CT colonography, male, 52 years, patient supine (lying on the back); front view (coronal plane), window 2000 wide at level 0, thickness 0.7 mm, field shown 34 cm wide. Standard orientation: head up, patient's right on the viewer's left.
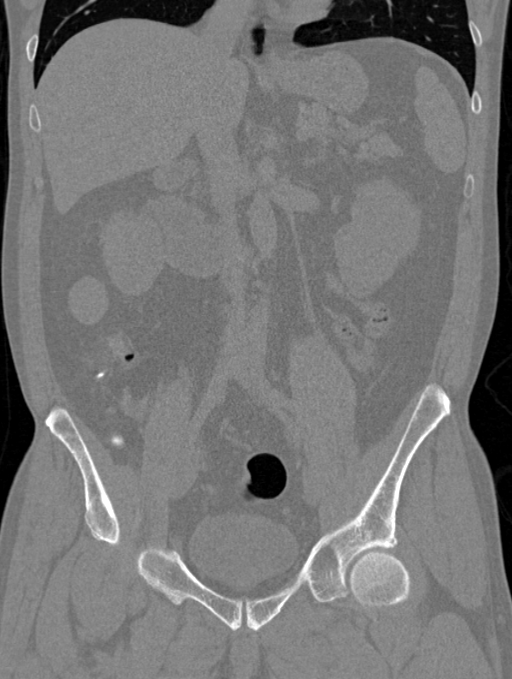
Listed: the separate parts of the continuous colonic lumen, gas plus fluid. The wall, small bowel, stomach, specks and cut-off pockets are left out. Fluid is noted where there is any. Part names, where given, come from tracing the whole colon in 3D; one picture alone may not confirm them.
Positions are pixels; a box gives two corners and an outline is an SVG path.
The open lumen of the colon shows in one place.
1. Upper rectum or lowest sigmoid colon, near the midline: x1=248 y1=454 x2=285 y2=498; 2.2 cm wide.